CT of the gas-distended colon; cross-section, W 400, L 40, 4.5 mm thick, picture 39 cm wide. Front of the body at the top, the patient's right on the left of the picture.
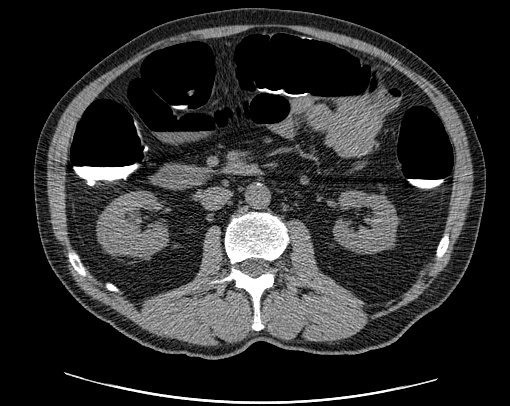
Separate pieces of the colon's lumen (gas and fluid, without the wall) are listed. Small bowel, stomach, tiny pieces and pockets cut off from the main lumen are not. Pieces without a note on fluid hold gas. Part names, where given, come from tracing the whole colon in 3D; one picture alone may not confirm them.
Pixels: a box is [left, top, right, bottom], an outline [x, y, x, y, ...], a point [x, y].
Position: supine (lying on the back), as the fluid layers on the back side.
Level: about 6 cm above the top of the iliac crests. Colon lumen: 4 pieces.
1. Ascending colon, on the patient's right: [72, 100, 135, 183]; 3.8 cm wide; about 20% fluid, tagged bright, near 1140 HU, up to 17 mm deep, fluid at [75, 162, 134, 183].
2. Transverse colon, on the patient's right: [143, 42, 213, 105]; 3.6 cm wide.
3. Transverse colon, on the patient's left: [237, 34, 368, 94]; 4.0 cm wide; gas, with bright residue at its wall.
4. Descending colon, on the patient's left: [398, 109, 451, 185]; 3.8 cm wide; fluid fills about 5%, tagged bright, near 1020 HU, up to 6 mm deep, fluid at [410, 178, 442, 185].
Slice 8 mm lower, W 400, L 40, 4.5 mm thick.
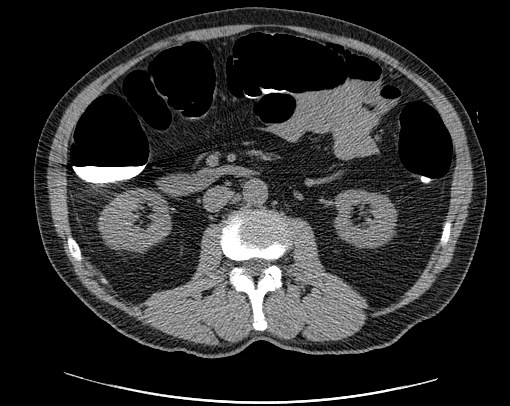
4 separate pieces of colon lumen.
1. Ascending colon near the cecum, on the patient's right: [71, 96, 147, 182]; 5.0 cm wide; fluid fills about 20%, tagged (1150 HU), up to 15 mm deep, fluid at [74, 163, 143, 182].
2. Transverse colon, on the patient's right: [154, 43, 213, 115]; 3.8 cm wide.
3. Transverse colon, near the midline: [229, 34, 345, 95]; 4.1 cm wide; gas-filled; some tagged residue lies along the wall.
4. Descending colon, on the patient's left: [400, 103, 451, 181]; 3.7 cm wide; under 5% fluid, tagged (640 HU), up to 6 mm deep, fluid at [421, 174, 432, 181].
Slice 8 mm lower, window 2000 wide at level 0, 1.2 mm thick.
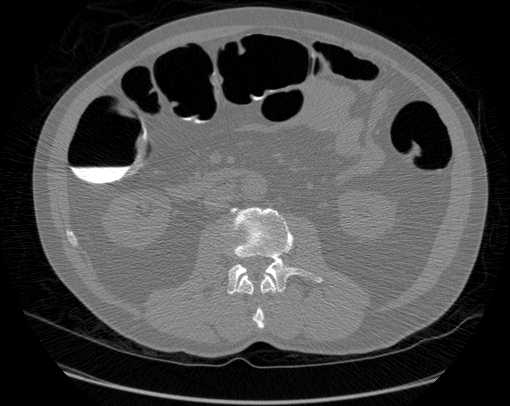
4 separate pieces of colon lumen.
1. Upper cecum or lowest ascending colon, on the patient's right: [68, 96, 140, 182]; 4.9 cm wide; about 20% fluid, tagged bright, near 1300 HU, up to 17 mm deep, fluid at [72, 161, 135, 182].
2. Transverse colon, on the patient's right: [154, 44, 215, 122]; 4.0 cm wide; a little fluid, tagged (520 HU), fluid at [182, 114, 204, 122].
3. Transverse colon, near the midline: [218, 34, 308, 103]; 4.0 cm wide; gas-filled; some tagged residue lies along the wall.
4. Descending colon, on the patient's left: [391, 102, 451, 168]; 3.0 cm wide.